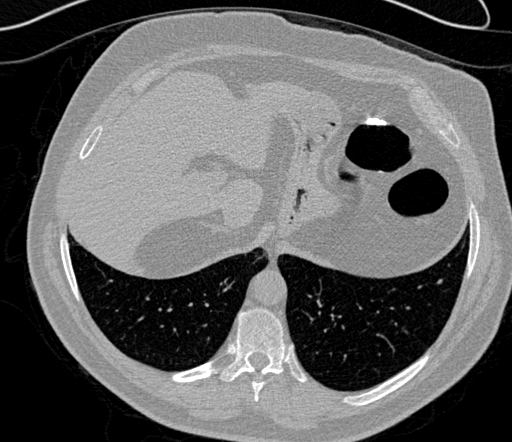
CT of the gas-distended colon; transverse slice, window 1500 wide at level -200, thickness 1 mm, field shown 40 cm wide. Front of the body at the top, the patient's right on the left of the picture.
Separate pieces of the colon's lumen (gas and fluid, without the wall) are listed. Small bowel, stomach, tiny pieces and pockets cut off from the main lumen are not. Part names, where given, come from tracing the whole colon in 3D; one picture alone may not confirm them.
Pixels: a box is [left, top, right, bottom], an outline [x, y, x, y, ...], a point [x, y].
Patient prone (face down): fluid settles along the front wall.
The slice lies about 20 cm above the top of the iliac crests. The open lumen of the colon shows in 2 places.
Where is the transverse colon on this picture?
On the patient's left, [346, 119, 410, 171], 3.8 cm wide, about 5% fluid, contrast-tagged, about 1450 HU, up to 6 mm deep, fluid at [365, 119, 387, 126].
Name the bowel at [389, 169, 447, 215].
Descending colon near the splenic flexure, 3.4 cm wide, gas only.
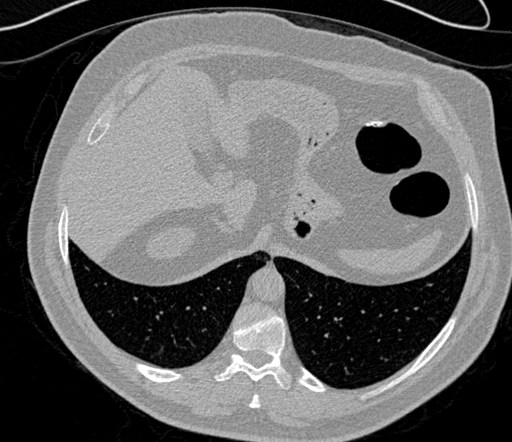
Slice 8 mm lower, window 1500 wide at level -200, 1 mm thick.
2 separate pieces of colon lumen.
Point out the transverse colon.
On the patient's left, [356, 121, 420, 172], 3.8 cm wide, about 5% fluid, tagged (320 HU), up to 5 mm deep, fluid at [365, 121, 384, 127].
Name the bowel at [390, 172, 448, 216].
Descending colon near the splenic flexure, 3.4 cm wide, gas-filled, no fluid.
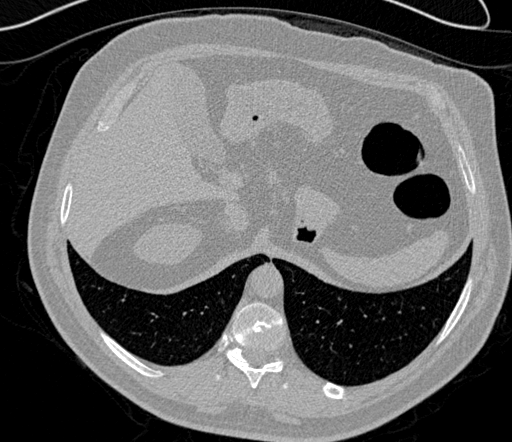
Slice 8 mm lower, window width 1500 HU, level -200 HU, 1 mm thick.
Colon lumen: 2 pieces.
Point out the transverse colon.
On the patient's left, [362, 123, 423, 175], 3.9 cm wide, gas-filled, no fluid.
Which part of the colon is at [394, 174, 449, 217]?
Descending colon near the splenic flexure, 3.3 cm wide, filled with gas.